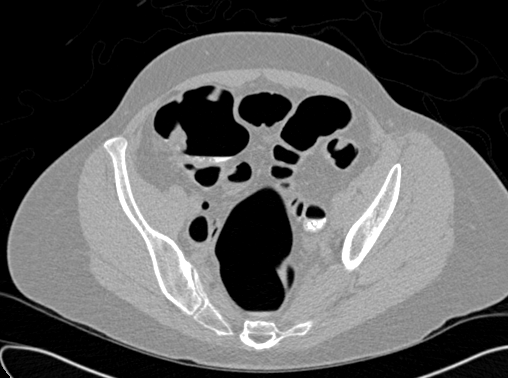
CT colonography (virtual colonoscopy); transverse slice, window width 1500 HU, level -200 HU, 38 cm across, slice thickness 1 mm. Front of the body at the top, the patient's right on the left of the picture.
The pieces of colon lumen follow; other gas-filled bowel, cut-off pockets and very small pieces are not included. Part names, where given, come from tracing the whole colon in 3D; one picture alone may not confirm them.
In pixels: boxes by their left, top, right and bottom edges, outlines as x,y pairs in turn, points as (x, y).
Position: supine, as the fluid layers on the back side.
Level: about 9 cm below the top of the iliac crests. 7 separate pieces of colon lumen.
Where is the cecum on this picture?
On the patient's right, outline (206,86,213,87,205,97,209,101,218,101,223,91,231,95,232,117,248,134,244,147,227,160,189,158,185,152,188,136,178,121,167,137,155,129,156,114,163,106,174,101,179,104,186,92), 3.8 cm wide, about 5% fluid, contrast-tagged, about 290 HU, up to 5 mm deep, fluid at (l=190, t=155, r=231, b=161).
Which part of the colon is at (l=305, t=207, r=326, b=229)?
Sigmoid colon, 1.5 cm wide, fluid fills about 60%, tagged (590 HU), up to 10 mm deep, fluid at (l=305, t=216, r=326, b=229).
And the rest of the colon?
Rectosigmoid region, near the midline, (l=215, t=189, r=291, b=317), 5.1 cm wide, a little fluid, about 130 HU, up to 6 mm deep, fluid at (l=252, t=310, r=277, b=317).
Sigmoid colon, near the midline, (l=272, t=167, r=291, b=177), 0.8 cm wide, gas only.
Sigmoid colon, near the midline, outline (277,145,296,154,298,156,296,161,294,163,291,163,277,159,274,155,274,148), 0.9 cm wide, gas-filled, no fluid.
Sigmoid colon, on the patient's left, outline (315,96,331,97,343,102,349,110,350,117,344,126,337,127,329,134,318,135,310,146,301,150,287,142,281,136,281,132,299,105,307,98), 2.9 cm wide, gas-filled, no fluid.
Sigmoid colon, on the patient's left, outline (335,139,336,142,333,146,334,151,339,151,350,144,353,147,354,152,356,153,350,162,343,168,336,164,336,159,328,150,329,143), 1.2 cm wide, no fluid.